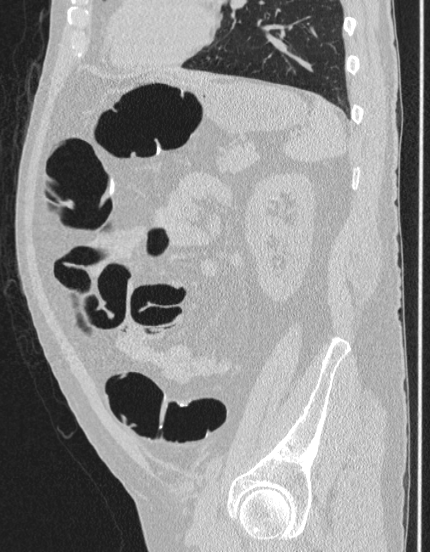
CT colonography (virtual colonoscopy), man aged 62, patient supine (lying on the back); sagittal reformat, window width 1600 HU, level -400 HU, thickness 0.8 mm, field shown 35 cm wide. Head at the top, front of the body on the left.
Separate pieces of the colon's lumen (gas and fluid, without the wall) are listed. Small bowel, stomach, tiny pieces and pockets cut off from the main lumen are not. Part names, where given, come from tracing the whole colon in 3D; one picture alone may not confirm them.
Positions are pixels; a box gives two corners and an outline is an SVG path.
The plane lies 6 cm left of the midline. 3 separate pieces of colon lumen.
1. Transverse colon: x1=46 y1=139 x2=111 y2=229; 3.9 cm wide; gas only.
2. Left colic (splenic) flexure running into the transverse colon: x1=95 y1=84 x2=201 y2=157; 4.3 cm wide; gas-filled; some tagged residue lies along the wall.
3. Sigmoid colon near the descending colon: outline M129 372L150 379L162 393L158 430L163 428L170 402L186 407L192 401L217 400L224 406V420L211 431L207 428L202 438L184 442L168 440L162 431L153 438L139 434L132 428L137 426L135 422L128 423L121 412L120 420L114 414L106 392L108 379L114 376L122 379Z; 3.6 cm wide; gas, with bright residue at its wall.